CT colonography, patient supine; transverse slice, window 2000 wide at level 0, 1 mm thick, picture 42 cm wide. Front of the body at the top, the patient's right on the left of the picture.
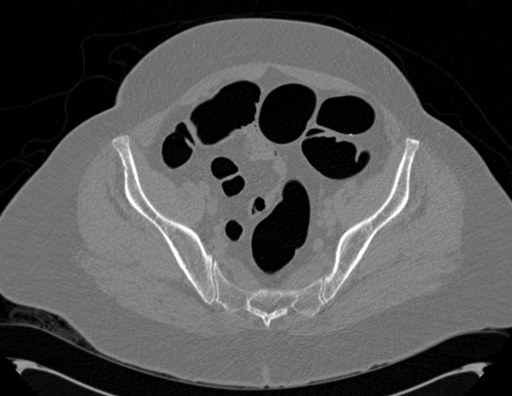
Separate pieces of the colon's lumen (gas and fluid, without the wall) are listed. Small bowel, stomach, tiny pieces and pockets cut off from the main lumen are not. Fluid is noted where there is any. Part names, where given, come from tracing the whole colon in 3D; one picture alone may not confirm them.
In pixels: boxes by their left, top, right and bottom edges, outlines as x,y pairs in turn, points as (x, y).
Height: about 8 cm below the top of the iliac crests. Colon lumen: 5 pieces.
1. Cecum, near the midline: outline (241,81,252,83,259,90,258,100,254,102,253,119,212,143,204,143,197,132,197,125,191,119,192,113,224,87); 3.3 cm wide.
2. Rectosigmoid region, near the midline: outline (291,181,299,183,307,196,309,210,306,235,287,262,274,271,265,271,253,255,253,234,258,224,283,200,283,190); 3.6 cm wide.
3. Sigmoid colon, on the patient's left: (l=259, t=84, r=315, b=142); 3.9 cm wide.
4. Sigmoid colon near the descending colon, on the patient's left: (l=302, t=137, r=368, b=178); 2.9 cm wide.
5. Sigmoid colon, on the patient's left: (l=317, t=96, r=373, b=133); 3.0 cm wide.